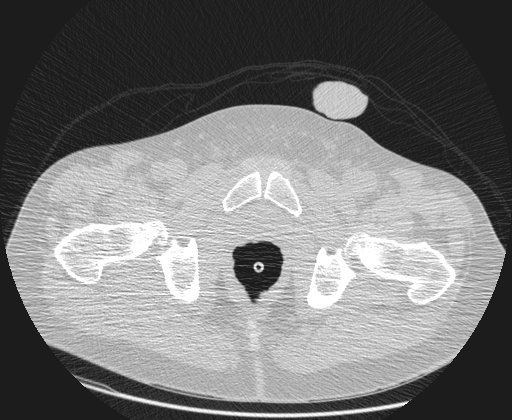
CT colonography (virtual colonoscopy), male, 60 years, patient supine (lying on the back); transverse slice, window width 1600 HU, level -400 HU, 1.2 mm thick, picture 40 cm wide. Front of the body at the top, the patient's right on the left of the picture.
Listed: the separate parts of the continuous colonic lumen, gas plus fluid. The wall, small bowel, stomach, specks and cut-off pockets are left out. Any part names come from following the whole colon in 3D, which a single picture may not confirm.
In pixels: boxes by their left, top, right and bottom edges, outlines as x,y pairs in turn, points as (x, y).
Level: about 18 cm below the iliac crests. The open lumen of the colon shows in one place.
1. Rectum, near the midline: outline (264,242,269,242,279,248,278,251,282,259,279,261,281,263,276,264,280,265,279,275,271,276,276,280,267,289,258,290,257,297,251,298,249,295,253,294,248,293,251,291,246,290,245,285,236,276,234,268,235,266,249,265,235,264,233,252,237,247,244,247,246,244); 2.4 cm wide; gas-filled; some tagged residue lies along the wall.